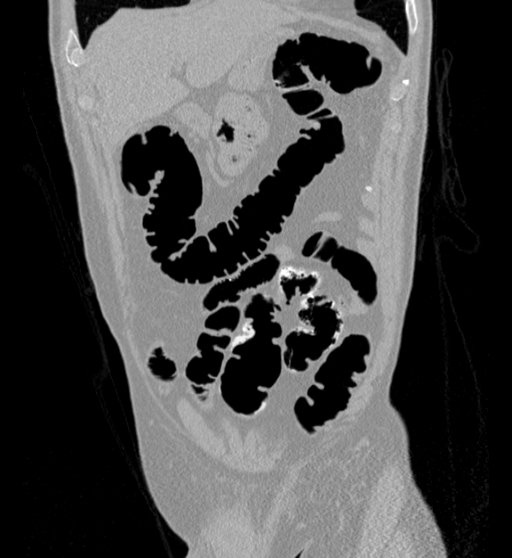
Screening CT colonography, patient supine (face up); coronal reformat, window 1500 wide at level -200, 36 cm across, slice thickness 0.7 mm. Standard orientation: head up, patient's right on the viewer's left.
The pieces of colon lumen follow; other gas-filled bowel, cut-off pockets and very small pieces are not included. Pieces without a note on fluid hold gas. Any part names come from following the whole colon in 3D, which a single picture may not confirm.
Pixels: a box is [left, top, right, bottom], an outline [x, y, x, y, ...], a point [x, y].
7 separate pieces of colon lumen.
Transverse colon running into the hepatic flexure, across the midline, at outline [333, 117, 340, 122, 342, 149, 298, 187, 290, 213, 280, 216, 280, 230, 265, 231, 268, 239, 259, 238, 265, 247, 258, 247, 254, 258, 242, 251, 245, 262, 204, 283, 179, 281, 153, 259, 158, 246, 147, 237, 156, 232, 148, 231, 143, 219, 155, 209, 150, 198, 159, 196, 154, 190, 165, 171, 153, 173, 143, 195, 130, 181, 127, 188, 122, 156, 130, 138, 137, 134, 146, 145, 145, 133, 165, 126, 169, 137, 177, 133, 183, 140, 197, 166, 200, 203, 187, 216, 195, 229, 177, 240, 183, 245, 167, 256, 173, 262, 198, 237, 215, 253, 208, 233, 223, 222, 232, 236, 229, 221, 240, 227, 235, 208, 257, 194, 268, 175, 276, 176, 279, 158, 290, 146, 312, 138, 300, 131, 319, 130, 319, 120]: 3.0 cm wide. Sigmoid colon, near the midline, at outline [258, 294, 267, 303, 272, 303, 273, 311, 268, 312, 272, 318, 269, 320, 280, 327, 280, 334, 270, 339, 279, 347, 280, 369, 270, 386, 256, 386, 266, 395, 256, 409, 245, 414, 224, 399, 221, 376, 231, 358, 241, 358, 240, 354, 233, 352, 234, 348, 256, 334, 252, 324, 254, 319, 246, 317, 245, 313]: 2.9 cm wide, gas-filled; some tagged residue lies along the wall. Left colic (splenic) flexure running into the transverse colon, on the patient's left, at [273, 33, 380, 92]: 3.0 cm wide, almost all gas. Sigmoid colon, on the patient's left, at outline [310, 276, 315, 281, 312, 285, 309, 286, 307, 292, 302, 293, 300, 287, 296, 285, 294, 287, 294, 293, 291, 294, 289, 298, 287, 297, 283, 285, 281, 284, 282, 281, 286, 282, 294, 277, 295, 280, 303, 280]: 0.8 cm wide, gas-filled; some tagged residue lies along the wall. Transverse colon, on the patient's left, at [283, 90, 322, 114]: 1.6 cm wide. Sigmoid colon, on the patient's left, at outline [326, 303, 330, 303, 328, 308, 334, 311, 335, 318, 338, 320, 337, 329, 330, 337, 334, 341, 325, 347, 317, 358, 305, 357, 306, 367, 304, 369, 291, 367, 293, 355, 291, 347, 287, 365, 285, 361, 285, 353, 288, 350, 286, 338, 293, 331, 297, 336, 300, 333, 311, 336, 316, 334, 315, 326, 311, 324, 311, 320, 300, 316, 300, 311, 312, 310, 313, 306, 321, 306]: 1.7 cm wide, gas-filled; some tagged residue lies along the wall. Sigmoid colon, on the patient's left, at outline [350, 335, 366, 339, 368, 352, 362, 356, 365, 367, 362, 371, 351, 372, 349, 377, 355, 385, 346, 387, 349, 396, 345, 407, 322, 424, 313, 425, 312, 431, 308, 431, 299, 420, 295, 405, 303, 397, 310, 407, 313, 406, 315, 402, 308, 394, 308, 389, 313, 385, 318, 389, 325, 387, 315, 376, 329, 354]: 2.1 cm wide.